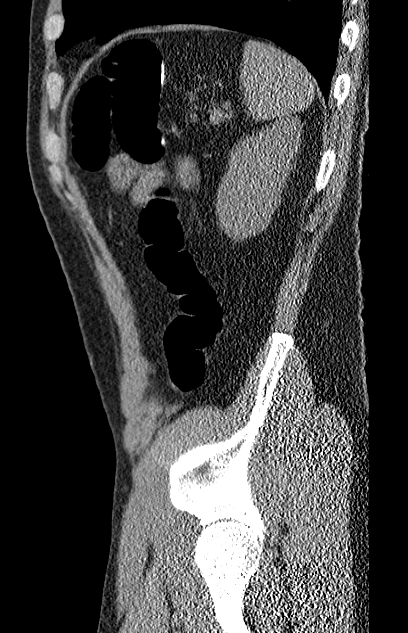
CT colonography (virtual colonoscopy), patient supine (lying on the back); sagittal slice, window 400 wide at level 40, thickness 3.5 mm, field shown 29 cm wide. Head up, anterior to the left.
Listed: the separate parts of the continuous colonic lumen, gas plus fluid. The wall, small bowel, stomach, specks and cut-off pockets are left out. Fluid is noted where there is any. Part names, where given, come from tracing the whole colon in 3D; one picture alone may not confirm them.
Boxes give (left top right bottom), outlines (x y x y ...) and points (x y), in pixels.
The plane lies 9 cm left of the midline. 3 separate pieces of colon lumen.
Transverse colon near the left colic (splenic) flexure at (74 79 110 167): 2.2 cm wide. Descending colon running into the left colic (splenic) flexure at (109 41 160 160): 2.9 cm wide, gas, with bright residue at its wall. Descending colon near the sigmoid colon at outline (156 200 174 209 181 238 181 245 174 252 189 255 198 276 211 290 220 317 212 342 188 347 202 355 202 372 198 382 186 388 174 382 165 336 177 318 205 316 187 312 181 306 181 299 197 293 197 288 174 292 147 261 146 250 159 241 147 241 140 230 141 216): 2.4 cm wide.